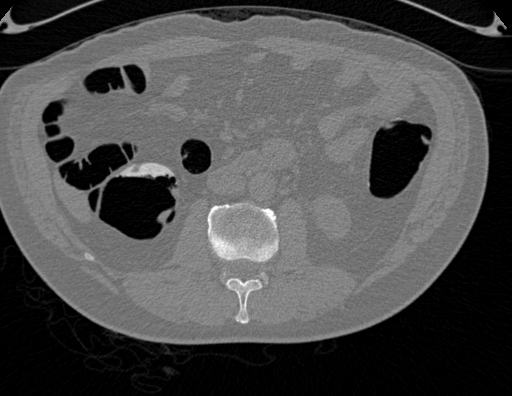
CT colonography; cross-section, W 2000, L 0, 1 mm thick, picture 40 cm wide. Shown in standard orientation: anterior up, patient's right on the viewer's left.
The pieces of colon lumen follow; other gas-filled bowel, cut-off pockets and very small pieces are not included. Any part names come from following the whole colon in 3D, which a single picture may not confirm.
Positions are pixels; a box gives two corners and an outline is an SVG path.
Patient prone: fluid settles along the anterior wall.
The slice lies about 6 cm above the iliac crests. Colon lumen: 3 pieces.
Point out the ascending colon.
On the patient's right, x1=89 y1=189 x2=97 y2=210, 0.7 cm wide, no fluid; on the patient's right, x1=100 y1=163 x2=174 y2=238, 4.5 cm wide, about 15% fluid, tagged (470 HU), up to 13 mm deep, fluid at x1=121 y1=163 x2=172 y2=179.
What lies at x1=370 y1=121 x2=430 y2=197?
Descending colon, 3.7 cm wide, filled with gas.
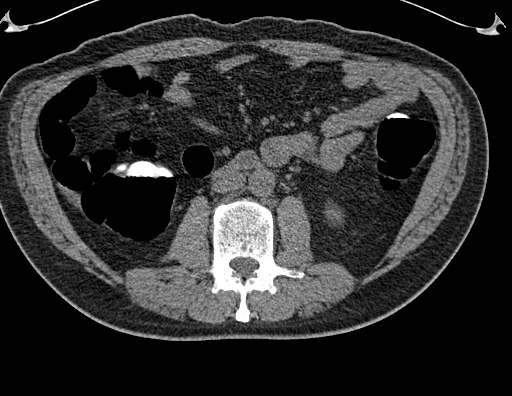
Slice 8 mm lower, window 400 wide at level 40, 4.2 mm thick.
Colon lumen: 3 pieces.
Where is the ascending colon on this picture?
On the patient's right, x1=83 y1=162 x2=174 y2=238, 4.9 cm wide, fluid fills about 15%, contrast-tagged, about 460 HU, up to 16 mm deep, fluid at x1=112 y1=162 x2=171 y2=181.
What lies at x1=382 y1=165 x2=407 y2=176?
Descending colon, 0.6 cm wide, gas-filled, no fluid.
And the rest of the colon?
Descending colon, on the patient's left, x1=378 y1=120 x2=433 y2=165, 3.3 cm wide, gas, with bright residue at its wall.
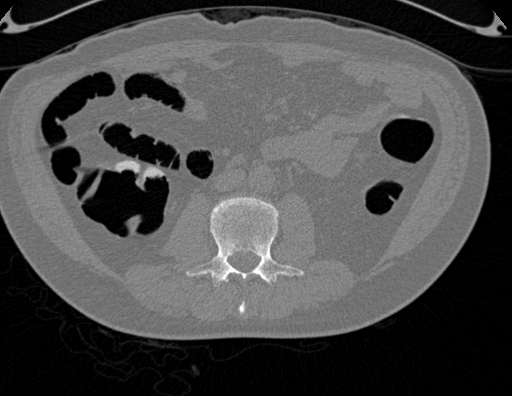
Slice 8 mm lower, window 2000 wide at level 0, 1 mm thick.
The open lumen of the colon shows in 4 places.
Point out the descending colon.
On the patient's left, x1=366 y1=182 x2=401 y2=213, 1.7 cm wide, filled with gas; on the patient's left, x1=381 y1=119 x2=432 y2=162, 3.2 cm wide, gas only.
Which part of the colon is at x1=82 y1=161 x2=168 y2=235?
Ascending colon, 4.1 cm wide, fluid fills about 10%, tagged (470 HU), fluid at x1=110 y1=161 x2=162 y2=179.
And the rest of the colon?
Ascending colon, on the patient's right, x1=78 y1=170 x2=97 y2=198, 0.6 cm wide, gas-filled, no fluid.